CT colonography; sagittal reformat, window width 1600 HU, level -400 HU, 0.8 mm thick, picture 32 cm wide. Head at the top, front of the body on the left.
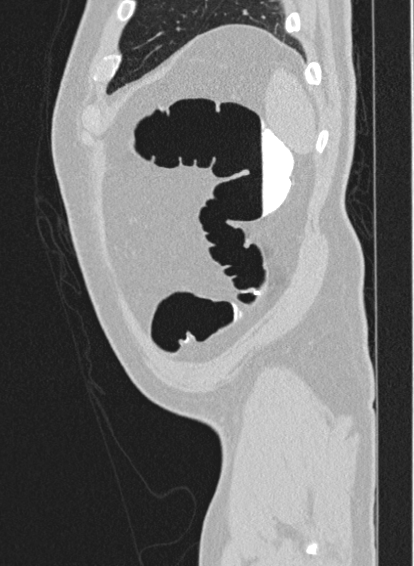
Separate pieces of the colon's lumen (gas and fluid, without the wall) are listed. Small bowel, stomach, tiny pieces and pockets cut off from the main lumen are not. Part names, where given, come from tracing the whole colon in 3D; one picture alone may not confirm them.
Pixels: a box is [left, top, right, bottom], an outline [x, y, x, y, ...], a point [x, y].
The fluid lies against the back wall of the bowel, so the patient is supine.
The plane lies 14 cm left of the midline. The open lumen of the colon shows in 3 places.
| Part | Place | Width | Content |
| --- | --- | --- | --- |
| descending colon running into the left colic (splenic) flexure | outline [198, 98, 213, 101, 216, 113, 227, 102, 247, 108, 292, 157, 290, 186, 274, 210, 224, 221, 242, 231, 245, 249, 258, 249, 263, 270, 258, 287, 235, 286, 237, 275, 225, 272, 232, 265, 212, 257, 216, 245, 199, 217, 215, 198, 216, 186, 249, 175, 249, 169, 218, 176, 212, 169, 215, 156, 206, 167, 195, 158, 183, 164, 181, 156, 173, 167, 160, 166, 154, 155, 146, 159, 135, 147, 143, 119, 155, 111, 168, 117, 177, 101] | 4.5 cm | 15% of it is fluid, contrast-tagged, about 730 HU, up to 26 mm deep, fluid at [260, 122, 292, 216] |
| junction of the sigmoid and descending colon | [152, 293, 232, 351] | 3.0 cm | gas, with bright residue at its wall |
| descending colon | [238, 293, 254, 302] | 0.7 cm | gas-filled, no fluid |